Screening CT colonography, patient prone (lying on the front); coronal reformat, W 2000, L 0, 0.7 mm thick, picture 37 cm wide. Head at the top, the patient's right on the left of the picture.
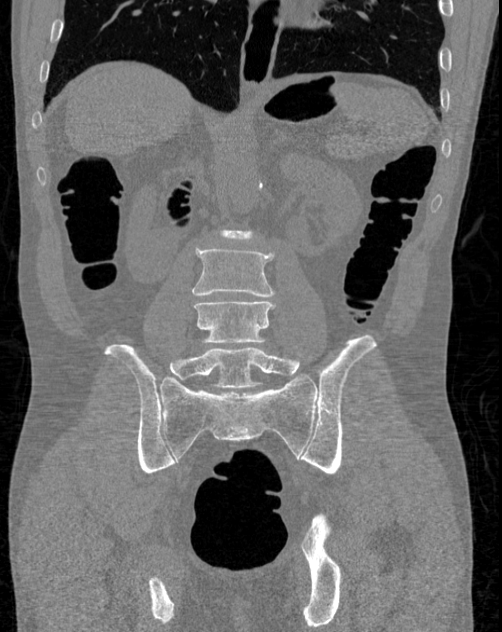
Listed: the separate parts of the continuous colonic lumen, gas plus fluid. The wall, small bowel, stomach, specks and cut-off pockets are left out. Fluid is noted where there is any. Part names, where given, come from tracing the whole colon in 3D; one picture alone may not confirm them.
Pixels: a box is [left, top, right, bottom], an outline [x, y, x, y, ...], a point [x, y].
4 separate pieces of colon lumen.
1. Right colic (hepatic) flexure running into the ascending colon, on the patient's right: [58, 159, 122, 262]; 3.7 cm wide.
2. Ascending colon, on the patient's right: [83, 264, 115, 288]; 1.7 cm wide.
3. Rectum near the sigmoid colon, across the midline: [191, 450, 287, 570]; 6.0 cm wide.
4. Descending colon, on the patient's left: outline [421, 147, 432, 147, 435, 152, 423, 193, 419, 199, 397, 198, 401, 204, 416, 204, 412, 216, 400, 215, 403, 220, 410, 219, 410, 230, 400, 239, 399, 247, 392, 247, 397, 254, 386, 270, 378, 296, 358, 301, 372, 306, 351, 306, 347, 300, 352, 298, 344, 289, 348, 263, 361, 246, 361, 238, 366, 236, 367, 224, 374, 222, 369, 217, 372, 203, 392, 201, 384, 195, 373, 195, 373, 179, 387, 164]; 3.0 cm wide.